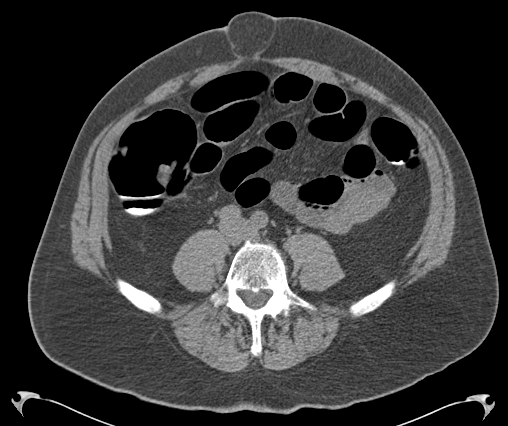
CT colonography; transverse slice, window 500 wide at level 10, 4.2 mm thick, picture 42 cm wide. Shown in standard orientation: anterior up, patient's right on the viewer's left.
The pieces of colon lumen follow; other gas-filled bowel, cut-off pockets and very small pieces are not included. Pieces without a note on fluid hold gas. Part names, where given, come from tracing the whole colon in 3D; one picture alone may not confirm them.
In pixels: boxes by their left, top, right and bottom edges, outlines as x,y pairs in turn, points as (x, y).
Patient supine (face up): fluid settles along the back wall.
Height: at the iliac crests. The open lumen of the colon shows in 4 places.
| Part | Side | Place | Width | Content |
| --- | --- | --- | --- | --- |
| cecum | on the patient's right | outline (164,110,176,111,189,118,194,126,194,144,180,165,177,156,157,164,152,177,161,188,160,192,148,194,144,199,123,198,110,170,113,160,118,156,124,160,128,155,130,143,121,139,131,126,157,112,161,116) | 3.7 cm | a little fluid, tagged bright, near 210 HU, up to 4 mm deep, fluid at (l=123, t=195, r=136, b=199) and (l=138, t=195, r=147, b=199) |
| cecum | on the patient's right | (l=126, t=202, r=157, b=214) | 1.1 cm | 60% of it is fluid, contrast-tagged, about 410 HU, up to 7 mm deep, fluid at (l=127, t=206, r=153, b=214) |
| cecum | on the patient's right | (l=170, t=172, r=184, b=190) | 0.8 cm | gas |
| sigmoid-descending junction | on the patient's left | (l=372, t=118, r=414, b=160) | 2.7 cm | gas, with bright residue at its wall |